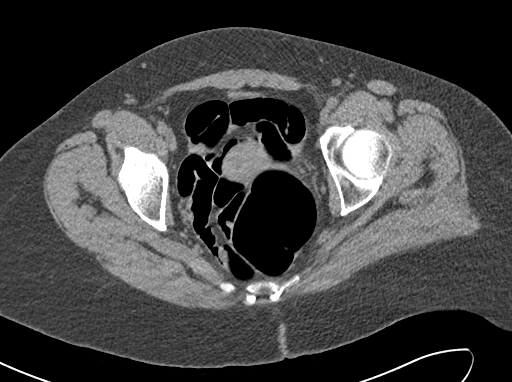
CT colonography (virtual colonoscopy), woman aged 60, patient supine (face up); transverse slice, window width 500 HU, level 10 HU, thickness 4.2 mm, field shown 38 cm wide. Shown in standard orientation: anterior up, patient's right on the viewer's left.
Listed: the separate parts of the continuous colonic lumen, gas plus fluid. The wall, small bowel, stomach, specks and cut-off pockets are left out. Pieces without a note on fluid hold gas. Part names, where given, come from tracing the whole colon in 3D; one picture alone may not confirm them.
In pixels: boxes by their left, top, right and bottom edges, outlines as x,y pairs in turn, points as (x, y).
The slice lies about 13 cm below the iliac crests. The open lumen of the colon shows in 2 places.
1. Rectum near the sigmoid colon, near the midline: (l=233, t=174, r=314, b=273); 4.9 cm wide.
2. Upper rectum or lowest sigmoid colon, near the midline: (l=234, t=261, r=248, b=275); 0.8 cm wide.